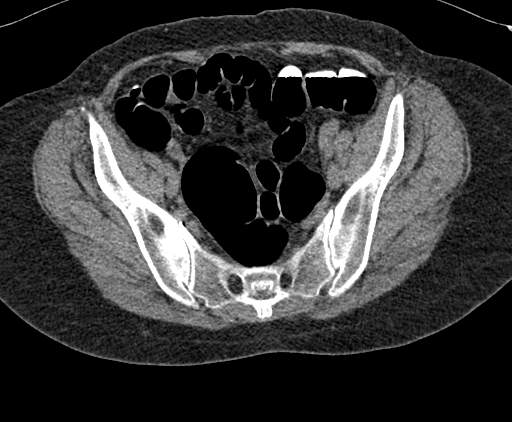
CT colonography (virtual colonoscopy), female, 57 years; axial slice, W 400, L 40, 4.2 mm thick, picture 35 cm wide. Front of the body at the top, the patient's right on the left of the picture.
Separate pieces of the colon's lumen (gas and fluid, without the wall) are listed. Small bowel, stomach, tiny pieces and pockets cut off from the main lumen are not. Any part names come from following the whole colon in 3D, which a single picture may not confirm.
Positions are pixels; a box gives two corners and an outline is an SVG path.
Patient prone: fluid settles along the anterior wall.
The slice lies about 7 cm below the top of the iliac crests. Colon lumen: 7 pieces.
1. Cecum, on the patient's right: x1=117 y1=99 x2=134 y2=122; 0.9 cm wide; filled with gas.
2. Cecum, on the patient's right: x1=127 y1=107 x2=169 y2=147; 2.1 cm wide; gas only.
3. Rectum near the sigmoid colon, near the midline: outline M216 149L230 153L232 161L246 172L254 190V215L245 219L241 227L259 221L267 230L271 227L284 234L280 249L267 260L247 263L235 256L185 198V168L195 156Z; 4.3 cm wide; gas-filled, no fluid.
4. Sigmoid colon, near the midline: x1=274 y1=67 x2=303 y2=114; 1.8 cm wide; about 20% fluid, tagged bright, near 1040 HU, up to 9 mm deep, fluid at x1=279 y1=67 x2=301 y2=79.
5. Sigmoid colon, on the patient's left: x1=281 y1=174 x2=323 y2=219; 2.2 cm wide; filled with gas.
6. Sigmoid colon, on the patient's left: x1=284 y1=167 x2=303 y2=183; 0.5 cm wide; no fluid.
7. Sigmoid colon, on the patient's left: x1=306 y1=69 x2=373 y2=112; 2.2 cm wide; about 20% fluid, tagged (860 HU), up to 8 mm deep, fluid at x1=306 y1=69 x2=364 y2=80.